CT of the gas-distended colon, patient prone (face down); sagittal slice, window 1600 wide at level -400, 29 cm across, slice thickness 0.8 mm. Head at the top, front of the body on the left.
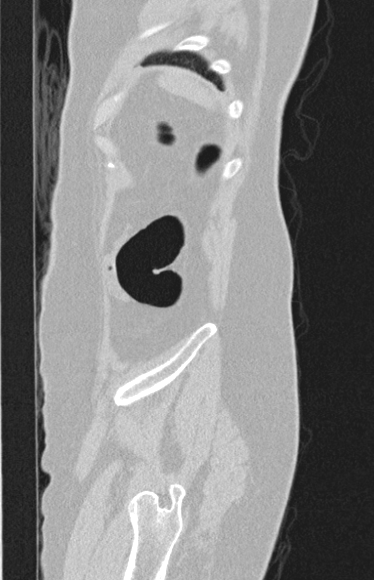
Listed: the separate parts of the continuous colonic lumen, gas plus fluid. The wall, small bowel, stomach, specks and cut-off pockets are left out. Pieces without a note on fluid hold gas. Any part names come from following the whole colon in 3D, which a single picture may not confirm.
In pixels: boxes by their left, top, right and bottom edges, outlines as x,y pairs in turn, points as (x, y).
The plane lies 12 cm left of the midline. 3 separate pieces of colon lumen.
1. Descending colon: (l=116, t=216, r=183, b=306); 3.3 cm wide.
2. Transverse colon near the splenic flexure: (l=160, t=126, r=172, b=142); 0.7 cm wide.
3. Descending colon: (l=197, t=146, r=218, b=169); 1.2 cm wide.